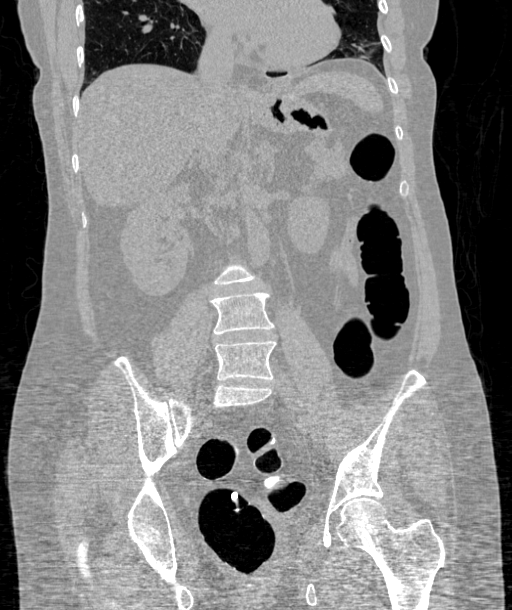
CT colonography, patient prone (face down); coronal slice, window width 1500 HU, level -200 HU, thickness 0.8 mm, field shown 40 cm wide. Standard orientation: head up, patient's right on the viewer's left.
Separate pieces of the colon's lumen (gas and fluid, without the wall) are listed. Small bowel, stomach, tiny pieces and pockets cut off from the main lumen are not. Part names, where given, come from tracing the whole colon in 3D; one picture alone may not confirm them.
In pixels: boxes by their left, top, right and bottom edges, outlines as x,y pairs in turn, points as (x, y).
9 separate pieces of colon lumen.
1. Sigmoid colon, near the midline: (l=197, t=439, r=234, b=478); 2.7 cm wide; gas only.
2. Rectum, near the midline: (l=199, t=489, r=274, b=572); 4.3 cm wide; gas, with bright residue at its wall.
3. Sigmoid colon, near the midline: (l=247, t=429, r=270, b=451); 1.3 cm wide; gas-filled, no fluid.
4. Sigmoid colon, on the patient's left: outline (271,450,274,450,275,451,276,455,279,460,279,466,277,468,276,467,271,467,270,468,271,469,274,469,275,470,272,469,271,471,269,472,259,469,256,465,257,460,258,463,259,462,261,463,262,460,259,459,263,459,264,457,262,456); 1.1 cm wide; filled with gas.
5. Sigmoid colon, on the patient's left: (l=265, t=477, r=278, b=486); 0.6 cm wide; filled with fluid, tagged bright, near 1730 HU.
6. Sigmoid colon, on the patient's left: outline (294,482,300,483,304,486,303,495,296,504,287,510,279,511,272,504,268,496,273,493,278,493,279,490,284,489,289,484); 1.6 cm wide; filled with gas.
7. Descending colon near the sigmoid colon, on the patient's left: (l=334, t=319, r=372, b=377); 2.8 cm wide; no fluid.
8. Descending colon running into the left colic (splenic) flexure, on the patient's left: (l=350, t=134, r=394, b=180); 3.1 cm wide; no fluid.
9. Transverse colon, on the patient's left: (l=357, t=207, r=408, b=338); 3.1 cm wide; gas only.